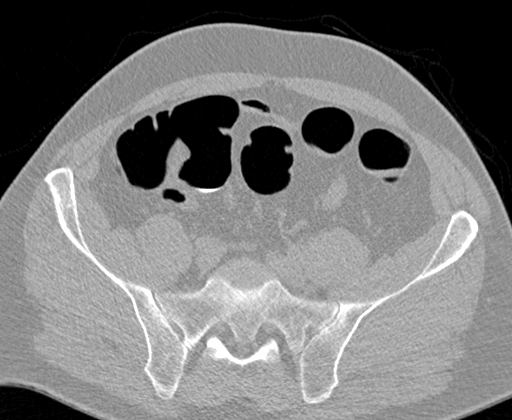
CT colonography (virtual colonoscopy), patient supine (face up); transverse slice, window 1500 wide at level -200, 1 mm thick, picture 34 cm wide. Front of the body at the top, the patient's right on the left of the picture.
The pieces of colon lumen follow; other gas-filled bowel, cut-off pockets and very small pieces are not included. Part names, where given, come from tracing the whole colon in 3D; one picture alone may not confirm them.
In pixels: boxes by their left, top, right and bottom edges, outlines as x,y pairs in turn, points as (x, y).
Height: about 6 cm below the top of the iliac crests. The open lumen of the colon shows in 4 places.
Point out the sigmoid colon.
Near the midline, (l=241, t=126, r=292, b=193), 3.1 cm wide, gas-filled, no fluid; on the patient's left, (l=302, t=108, r=353, b=152), 2.8 cm wide, filled with gas; on the patient's left, (l=359, t=129, r=408, b=168), 2.6 cm wide, no fluid.
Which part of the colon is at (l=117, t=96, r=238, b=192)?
Stretch from the ascending colon to the cecum, 3.1 cm wide, a little fluid, contrast-tagged, about 770 HU, up to 3 mm deep, fluid at (l=199, t=188, r=213, b=192).